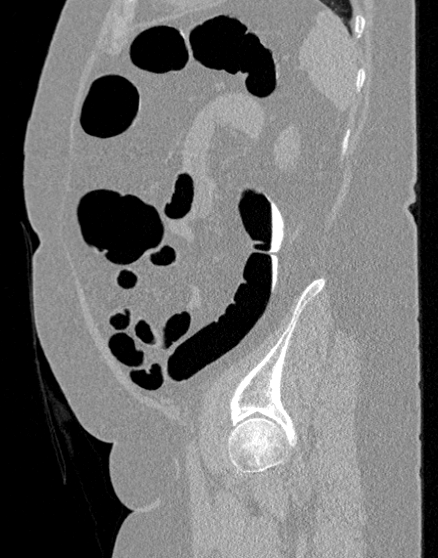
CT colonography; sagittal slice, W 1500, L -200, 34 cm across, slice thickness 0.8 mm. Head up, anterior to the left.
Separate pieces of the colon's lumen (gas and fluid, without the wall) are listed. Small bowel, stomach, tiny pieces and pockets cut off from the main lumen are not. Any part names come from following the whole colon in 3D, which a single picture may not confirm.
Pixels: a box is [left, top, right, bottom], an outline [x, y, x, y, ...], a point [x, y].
Patient supine (lying on the back): fluid settles along the back wall.
The plane lies 10 cm left of the midline. The open lumen of the colon shows in 6 places.
1. Transverse colon: [78, 189, 162, 263]; 4.6 cm wide; no fluid.
2. Transverse colon: [80, 76, 138, 137]; 4.0 cm wide; gas-filled, no fluid.
3. Left colic (splenic) flexure running into the transverse colon: [130, 26, 187, 73]; 3.6 cm wide; gas-filled, no fluid.
4. Descending colon near the sigmoid colon: outline [253, 253, 276, 258, 275, 284, 269, 288, 262, 313, 235, 345, 189, 377, 174, 379, 168, 371, 169, 358, 186, 340, 214, 321, 218, 323, 228, 306, 236, 303, 234, 298, 240, 285, 247, 283, 243, 274]; 2.5 cm wide; fluid fills about 5%, tagged (700 HU), up to 6 mm deep, fluid at [269, 255, 276, 288].
5. Descending colon running into the left colic (splenic) flexure: outline [219, 15, 238, 20, 246, 28, 243, 34, 257, 37, 270, 53, 275, 84, 268, 94, 259, 96, 249, 91, 247, 71, 231, 73, 210, 68, 194, 56, 191, 32]; 4.0 cm wide; gas-filled, no fluid.
6. Descending colon: [239, 190, 282, 251]; 2.9 cm wide; fluid fills about 25%, tagged bright, near 890 HU, up to 11 mm deep, fluid at [269, 202, 282, 251].